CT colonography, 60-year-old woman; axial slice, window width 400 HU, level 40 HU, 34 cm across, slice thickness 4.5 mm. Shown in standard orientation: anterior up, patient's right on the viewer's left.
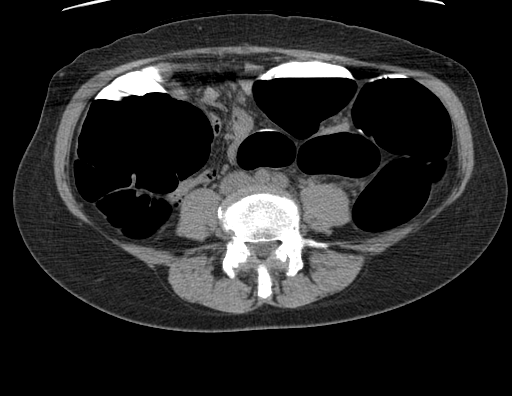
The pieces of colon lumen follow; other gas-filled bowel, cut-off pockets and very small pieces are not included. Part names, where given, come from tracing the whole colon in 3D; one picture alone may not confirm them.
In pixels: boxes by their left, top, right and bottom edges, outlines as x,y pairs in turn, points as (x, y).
The fluid lies against the front wall of the bowel, so the patient is prone.
Height: at the top of the iliac crests. Colon lumen: 7 pieces.
Ascending colon, on the patient's right, at (l=75, t=68, r=211, b=200): 6.0 cm wide, about 10% fluid, tagged (920 HU), up to 24 mm deep, fluid at (l=95, t=68, r=164, b=103). Ascending colon, on the patient's right, at outline (123,192,133,193,133,197,137,200,141,197,148,198,147,208,149,210,154,201,163,203,166,210,162,219,141,235,128,233,126,231,130,228,129,225,118,226,113,223,110,219,111,216,99,204,107,197): 2.1 cm wide, filled with gas. Sigmoid colon, near the midline, at (l=238, t=132, r=293, b=168): 2.2 cm wide, filled with gas. Transverse colon, on the patient's left, at (l=255, t=61, r=354, b=135): 4.4 cm wide, about 25% fluid, contrast-tagged, about 720 HU, up to 15 mm deep, fluid at (l=260, t=61, r=351, b=83). Sigmoid colon, on the patient's left, at (l=299, t=134, r=378, b=175): 2.7 cm wide, gas-filled, no fluid. Transverse colon, on the patient's left, at (l=353, t=75, r=450, b=160): 4.7 cm wide, a little fluid, contrast-tagged, about 380 HU, up to 4 mm deep, fluid at (l=378, t=75, r=406, b=80). Descending colon near the sigmoid colon, on the patient's left, at (l=354, t=163, r=427, b=229): 3.5 cm wide, gas only.